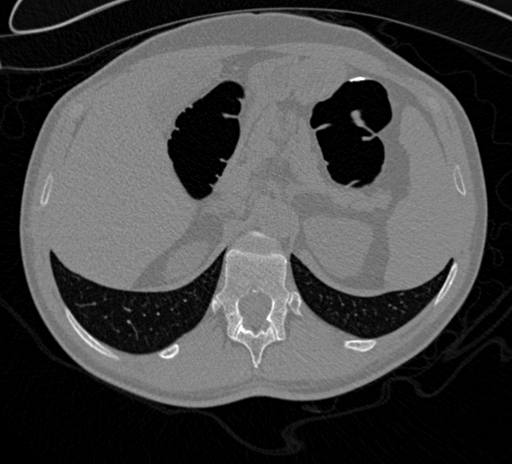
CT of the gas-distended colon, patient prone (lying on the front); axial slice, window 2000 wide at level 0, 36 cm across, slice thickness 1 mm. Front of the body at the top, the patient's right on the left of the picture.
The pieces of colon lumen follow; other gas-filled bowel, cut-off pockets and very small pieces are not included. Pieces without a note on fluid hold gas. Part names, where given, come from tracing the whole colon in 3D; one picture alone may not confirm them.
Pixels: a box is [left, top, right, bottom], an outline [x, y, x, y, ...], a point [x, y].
The slice lies about 14 cm above the top of the iliac crests. 2 separate pieces of colon lumen.
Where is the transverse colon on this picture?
On the patient's right, outline [224, 82, 233, 82, 242, 89, 242, 97, 236, 98, 240, 105, 237, 114, 221, 113, 225, 119, 237, 120, 238, 137, 229, 157, 218, 159, 225, 165, 220, 175, 214, 175, 216, 180, 208, 183, 211, 191, 196, 198, 175, 170, 168, 141, 173, 131, 180, 129, 176, 126, 178, 116], 3.7 cm wide.
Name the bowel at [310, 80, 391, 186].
Left colic (splenic) flexure, 3.0 cm wide, gas, with bright residue at its wall.